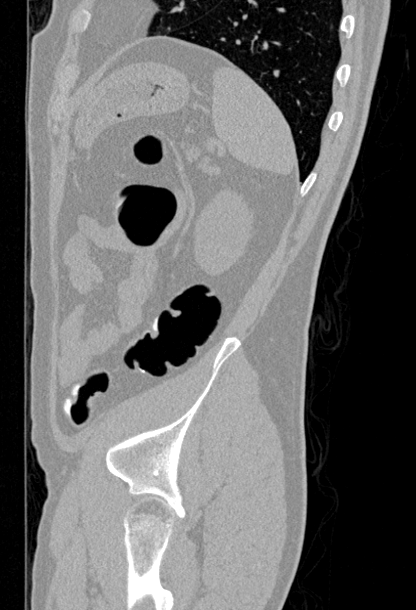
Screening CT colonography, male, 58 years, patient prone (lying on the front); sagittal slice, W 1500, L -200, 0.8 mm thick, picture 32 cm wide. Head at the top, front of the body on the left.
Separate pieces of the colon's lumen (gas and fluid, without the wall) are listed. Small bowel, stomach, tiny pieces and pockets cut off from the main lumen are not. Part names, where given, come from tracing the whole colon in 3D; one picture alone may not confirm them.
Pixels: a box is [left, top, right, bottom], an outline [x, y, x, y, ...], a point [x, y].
The plane lies 9 cm left of the midline. The open lumen of the colon shows in 4 places.
Sigmoid colon at outline [101, 374, 105, 374, 107, 378, 105, 390, 96, 390, 88, 396, 85, 400, 87, 416, 82, 422, 76, 423, 72, 415, 68, 414, 65, 410, 65, 403, 69, 402, 70, 405, 74, 405, 78, 400, 80, 388, 84, 386, 93, 376]: 1.4 cm wide, 10% of it is fluid, tagged (600 HU), up to 6 mm deep, fluid at [65, 402, 72, 414]. Transverse colon at [119, 185, 175, 245]: 3.7 cm wide, filled with gas. Descending colon near the sigmoid colon at outline [195, 286, 206, 288, 208, 291, 204, 295, 215, 297, 220, 306, 216, 323, 206, 339, 195, 344, 193, 355, 182, 363, 175, 365, 165, 360, 162, 375, 145, 370, 135, 358, 132, 359, 133, 367, 130, 367, 125, 361, 128, 351, 147, 334, 152, 340, 157, 338, 160, 315, 167, 311, 172, 317, 179, 316, 182, 311, 173, 308, 171, 303]: 2.9 cm wide, gas, with bright residue at its wall. Left colic (splenic) flexure at [134, 136, 161, 163]: 2.0 cm wide, gas only.